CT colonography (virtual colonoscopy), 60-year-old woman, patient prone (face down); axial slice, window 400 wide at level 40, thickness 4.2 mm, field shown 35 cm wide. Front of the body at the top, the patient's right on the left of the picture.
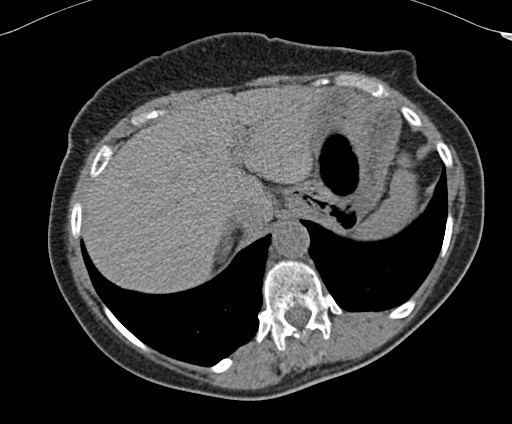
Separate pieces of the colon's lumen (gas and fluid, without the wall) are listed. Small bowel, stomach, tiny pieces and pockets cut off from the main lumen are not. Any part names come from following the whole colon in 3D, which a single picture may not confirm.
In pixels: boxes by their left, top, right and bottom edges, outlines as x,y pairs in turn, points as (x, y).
The slice lies about 15 cm above the iliac crests. The open lumen of the colon shows in one place.
1. Colonic loop, on the patient's left: (l=324, t=143, r=355, b=190); 2.1 cm wide; gas-filled, no fluid.